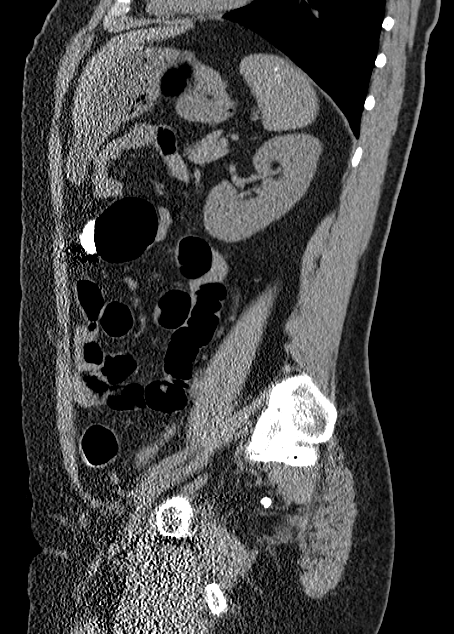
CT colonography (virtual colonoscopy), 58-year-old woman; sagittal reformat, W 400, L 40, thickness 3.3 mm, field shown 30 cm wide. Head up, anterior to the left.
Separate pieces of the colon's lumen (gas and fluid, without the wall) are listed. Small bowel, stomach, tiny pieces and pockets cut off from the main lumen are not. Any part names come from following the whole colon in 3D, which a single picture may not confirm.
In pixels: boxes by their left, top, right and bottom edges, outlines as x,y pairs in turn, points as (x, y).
The fluid lies against the front wall of the bowel, so the patient is prone.
The plane lies 5 cm left of the midline. The open lumen of the colon shows in 3 places.
Colon at (l=78, t=427, r=116, b=462): 2.0 cm wide, fluid fills about 5%, up to 7 mm deep, fluid at (l=78, t=447, r=87, b=457). Colon at (l=80, t=199, r=156, b=261): 3.3 cm wide, fluid fills about 15%, tagged (1080 HU), up to 12 mm deep, fluid at (l=80, t=219, r=97, b=252). Colon at (l=167, t=74, r=180, b=90): 0.8 cm wide, gas-filled, no fluid.